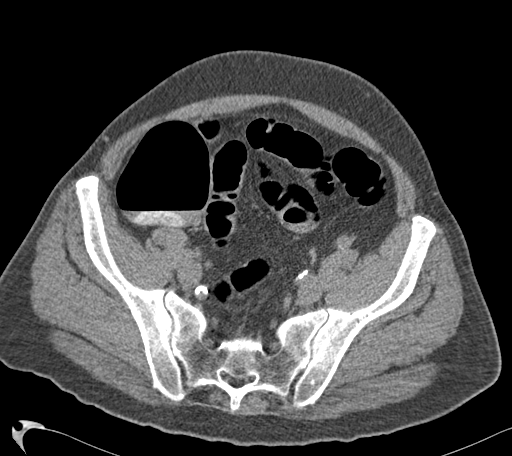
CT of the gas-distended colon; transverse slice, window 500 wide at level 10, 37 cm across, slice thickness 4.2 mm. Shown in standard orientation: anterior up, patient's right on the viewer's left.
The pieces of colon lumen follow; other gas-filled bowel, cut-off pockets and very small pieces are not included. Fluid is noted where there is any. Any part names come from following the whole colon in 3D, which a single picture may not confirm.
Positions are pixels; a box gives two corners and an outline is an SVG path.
The fluid lies against the posterior wall of the bowel, so the patient is supine.
The slice lies about 7 cm below the top of the iliac crests. The open lumen of the colon shows in 6 places.
1. Cecum, on the patient's right: x1=118 y1=122 x2=208 y2=227; 6.0 cm wide; about 20% fluid, about 120 HU, up to 14 mm deep, fluid at x1=121 y1=208 x2=202 y2=227.
2. Sigmoid colon, on the patient's right: outline M214 203L232 206L233 210L230 212L221 211L218 213L223 220L229 223V227L227 229L224 228L223 230L213 234L210 230L207 217L211 213L209 207L211 204Z; 1.1 cm wide.
3. Sigmoid colon, near the midline: x1=214 y1=142 x2=245 y2=188; 2.0 cm wide.
4. Sigmoid colon, near the midline: outline M255 262H258L263 266L264 269L261 274L249 284L243 285L239 288L235 286L233 283L234 274L242 269L246 270L251 263Z; 1.1 cm wide.
5. Sigmoid colon, on the patient's left: x1=335 y1=148 x2=378 y2=195; 2.3 cm wide.
6. Sigmoid colon, on the patient's left: x1=361 y1=193 x2=377 y2=203; 0.6 cm wide.